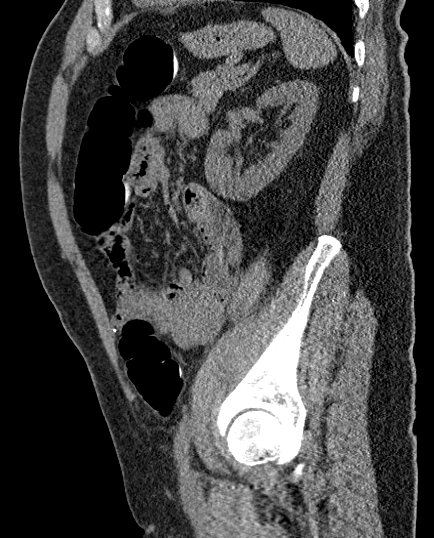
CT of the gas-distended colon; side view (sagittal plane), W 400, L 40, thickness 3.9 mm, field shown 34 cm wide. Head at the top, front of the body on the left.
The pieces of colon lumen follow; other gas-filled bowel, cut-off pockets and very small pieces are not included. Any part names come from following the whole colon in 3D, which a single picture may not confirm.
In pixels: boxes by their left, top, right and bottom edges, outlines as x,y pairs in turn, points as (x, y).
Patient supine (lying on the back): fluid settles along the back wall.
The plane lies 7 cm left of the midline. 5 separate pieces of colon lumen.
| Part | Place | Width | Content |
| --- | --- | --- | --- |
| transverse colon | (l=75, t=133, r=129, b=229) | 3.9 cm | a little fluid, near 170 HU, up to 8 mm deep, fluid at (l=120, t=179, r=129, b=202) |
| transverse colon | (l=89, t=97, r=132, b=134) | 2.6 cm | gas-filled, no fluid |
| transverse colon near the left colic (splenic) flexure | (l=113, t=88, r=130, b=99) | 0.5 cm | gas-filled, no fluid |
| left colic (splenic) flexure running into the transverse colon | (l=118, t=37, r=172, b=99) | 3.6 cm | gas, with bright residue at its wall |
| sigmoid colon | outline (135,322,146,326,149,331,146,336,153,337,167,349,168,356,160,359,159,364,172,361,177,366,180,385,172,403,165,408,158,409,145,398,129,375,131,368,127,363,136,357,133,355,125,358,121,353,120,342,126,336,125,327) | 3.0 cm | gas-filled, no fluid |